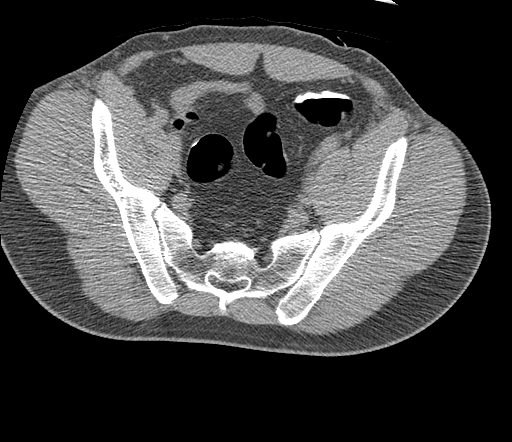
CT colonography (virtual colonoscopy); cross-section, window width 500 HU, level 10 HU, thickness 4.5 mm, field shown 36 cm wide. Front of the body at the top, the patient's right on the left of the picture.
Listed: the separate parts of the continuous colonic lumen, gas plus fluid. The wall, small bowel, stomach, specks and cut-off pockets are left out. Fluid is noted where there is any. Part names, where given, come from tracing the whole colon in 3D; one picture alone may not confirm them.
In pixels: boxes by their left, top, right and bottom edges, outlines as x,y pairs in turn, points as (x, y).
The fluid lies against the anterior wall of the bowel, so the patient is prone (lying on the front).
Level: about 8 cm below the iliac crests. 3 separate pieces of colon lumen.
1. Sigmoid colon, on the patient's right: (l=188, t=135, r=231, b=180); 1.9 cm wide.
2. Sigmoid colon, near the midline: outline (262,116,270,116,272,118,272,127,265,129,263,136,266,139,271,139,276,135,279,139,283,160,283,171,280,175,266,173,264,170,268,162,262,160,257,165,246,152,244,141,246,132); 1.8 cm wide.
3. Sigmoid colon, on the patient's left: (l=296, t=93, r=348, b=125); 1.8 cm wide; fluid fills about 25%, contrast-tagged, about 900 HU, up to 7 mm deep, fluid at (l=296, t=93, r=347, b=102).